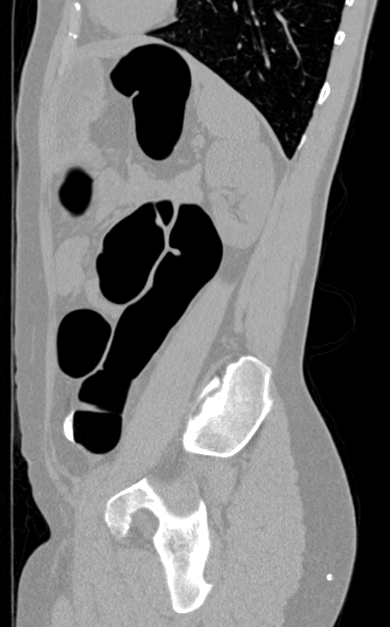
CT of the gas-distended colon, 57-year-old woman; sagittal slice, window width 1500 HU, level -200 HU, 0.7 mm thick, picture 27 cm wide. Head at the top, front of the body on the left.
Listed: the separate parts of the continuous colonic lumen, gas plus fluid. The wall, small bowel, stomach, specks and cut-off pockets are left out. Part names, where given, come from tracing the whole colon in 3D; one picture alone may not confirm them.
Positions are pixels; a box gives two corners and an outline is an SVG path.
Position: prone (face down), as the fluid layers on the anterior side.
The plane lies 5 cm left of the midline. 6 separate pieces of colon lumen.
| Part | Place | Width | Content |
| --- | --- | --- | --- |
| transverse colon | x1=57 y1=310 x2=110 y2=377 | 3.4 cm | filled with gas |
| transverse colon | x1=60 y1=170 x2=91 y2=213 | 2.1 cm | gas only |
| sigmoid colon | outline M181 205L198 206L210 219L221 243L218 267L130 380L119 414L116 444L106 452H92L68 438L64 423L71 412H110L81 400L79 392L86 379L104 369L123 312L153 286L156 270L166 254H181L178 248L170 246L171 230Z | 3.3 cm | a little fluid, tagged bright, near 980 HU, up to 8 mm deep, fluid at x1=64 y1=412 x2=75 y2=440 |
| sigmoid colon | x1=97 y1=204 x2=163 y2=303 | 3.7 cm | gas only |
| descending colon running into the splenic flexure | outline M148 44L174 50L186 63L190 76L179 136L168 155L160 159L147 155L137 138L133 98L139 90L125 95L111 79L123 57Z | 3.7 cm | gas only |
| sigmoid colon | x1=156 y1=201 x2=172 y2=224 | 1.0 cm | filled with gas |